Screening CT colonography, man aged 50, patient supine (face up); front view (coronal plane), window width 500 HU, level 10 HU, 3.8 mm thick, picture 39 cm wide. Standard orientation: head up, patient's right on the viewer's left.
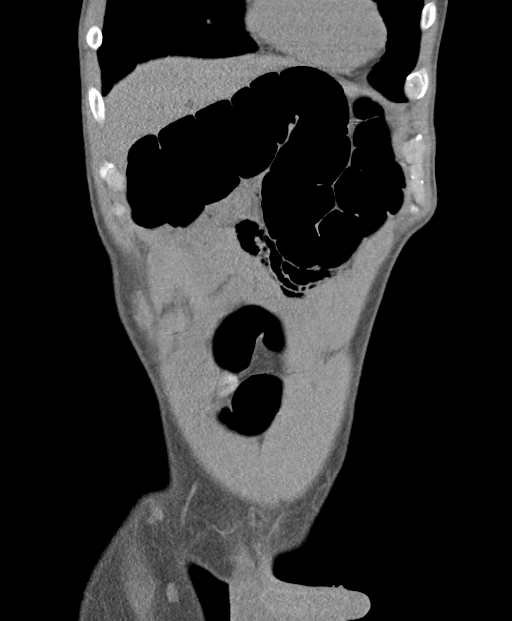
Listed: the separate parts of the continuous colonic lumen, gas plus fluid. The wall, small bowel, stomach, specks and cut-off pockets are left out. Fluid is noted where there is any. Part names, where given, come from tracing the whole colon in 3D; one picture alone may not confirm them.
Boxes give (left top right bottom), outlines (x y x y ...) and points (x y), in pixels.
The open lumen of the colon shows in 5 places.
1. Transverse colon running into the hepatic flexure, across the midline: outline (296 67 333 80 347 113 345 164 330 183 314 184 330 187 333 200 312 225 318 238 330 213 340 212 348 228 346 214 361 218 339 205 336 184 347 169 366 171 353 164 355 150 366 148 355 136 360 125 374 126 369 120 377 118 403 183 394 211 387 208 334 265 302 266 288 259 266 223 262 192 299 123 295 112 283 140 274 142 269 163 251 176 238 173 237 184 205 202 191 220 137 222 128 177 137 142 152 136 162 151 159 134 166 127 186 117 197 121 199 111 219 102 233 108 241 89 250 90 266 75 279 79); 5.9 cm wide.
2. Sigmoid colon, near the midline: outline (248 310 257 310 263 313 266 318 266 325 254 337 246 364 242 368 236 369 224 363 220 357 218 353 219 340 224 336 224 330 231 320); 2.4 cm wide.
3. Sigmoid colon, near the midline: (228 376 277 431); 3.2 cm wide.
4. Sigmoid colon, near the midline: (266 328 275 342); 0.6 cm wide.
5. Transverse colon, on the patient's left: (356 101 381 118); 1.2 cm wide.